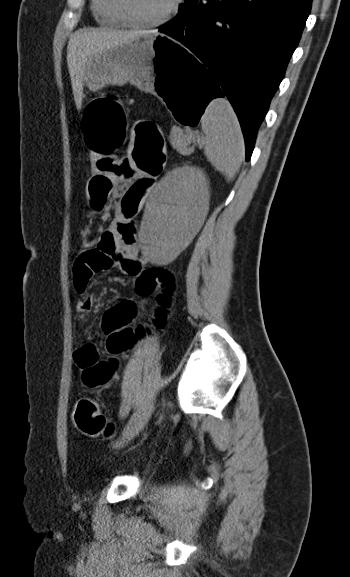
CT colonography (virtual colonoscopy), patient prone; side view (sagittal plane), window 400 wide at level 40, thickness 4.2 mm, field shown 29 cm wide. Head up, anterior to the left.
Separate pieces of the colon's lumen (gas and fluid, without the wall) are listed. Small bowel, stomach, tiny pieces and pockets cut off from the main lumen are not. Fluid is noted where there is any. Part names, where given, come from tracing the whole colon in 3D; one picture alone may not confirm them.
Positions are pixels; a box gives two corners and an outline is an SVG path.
The plane lies 6 cm left of the midline. Colon lumen: 2 pieces.
1. Colon: outline M81 401H86L93 407L88 416V420L90 422L94 421L99 417L103 418L102 425L94 432H89L83 429L77 423L76 412Z; 1.1 cm wide.
2. Colon: x1=82 y1=99 x2=124 y2=150; 3.4 cm wide.